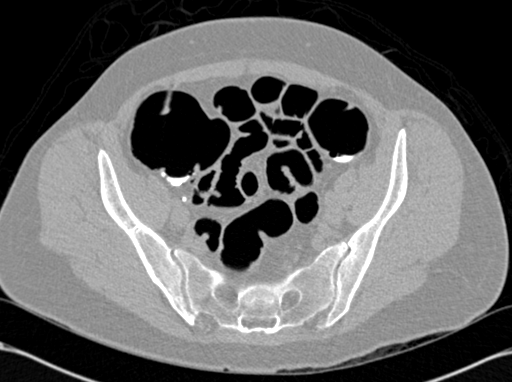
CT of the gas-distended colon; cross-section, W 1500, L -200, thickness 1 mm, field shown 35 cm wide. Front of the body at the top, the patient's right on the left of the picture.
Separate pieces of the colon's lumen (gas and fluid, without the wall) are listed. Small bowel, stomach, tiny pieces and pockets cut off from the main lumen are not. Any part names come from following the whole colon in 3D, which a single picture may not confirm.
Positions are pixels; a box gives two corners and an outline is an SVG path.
Position: supine (face up), as the fluid layers on the back side.
Level: about 8 cm below the iliac crests. Colon lumen: 3 pieces.
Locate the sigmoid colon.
Near the midline, outline M268 200L282 201L287 205L291 213L288 228L273 236L259 228L256 232L262 245L256 258L240 268L224 263L222 251L225 248L223 239L227 226Z, 2.4 cm wide, no fluid; on the patient's left, x1=309 y1=99 x2=367 y2=161, 3.1 cm wide, about 5% fluid, tagged (730 HU), up to 7 mm deep, fluid at x1=333 y1=152 x2=358 y2=161.
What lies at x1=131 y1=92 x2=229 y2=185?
Cecum, 3.9 cm wide, under 5% fluid, tagged bright, near 880 HU, fluid at x1=161 y1=171 x2=188 y2=185.